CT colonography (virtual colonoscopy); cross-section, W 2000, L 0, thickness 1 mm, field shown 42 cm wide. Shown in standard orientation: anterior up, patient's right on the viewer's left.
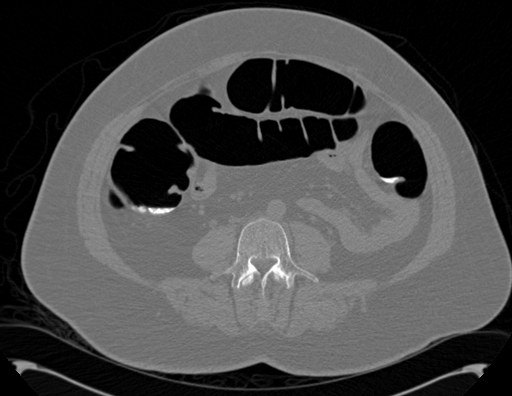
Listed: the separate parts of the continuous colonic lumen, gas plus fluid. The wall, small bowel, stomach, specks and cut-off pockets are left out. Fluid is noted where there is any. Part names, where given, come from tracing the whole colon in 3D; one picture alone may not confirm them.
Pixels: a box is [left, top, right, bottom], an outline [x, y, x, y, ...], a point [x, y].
Patient supine: fluid settles along the back wall.
The slice lies about 3 cm above the top of the iliac crests. Colon lumen: 6 pieces.
1. Ascending colon, on the patient's right: [110, 194, 122, 206]; 0.6 cm wide.
2. Ascending colon, on the patient's right: [111, 119, 192, 213]; 4.3 cm wide; about 5% fluid, tagged bright, near 680 HU, up to 7 mm deep, fluid at [134, 205, 172, 213].
3. Transverse colon, across the midline: outline [198, 94, 219, 104, 210, 108, 215, 113, 254, 120, 261, 142, 262, 121, 275, 121, 281, 132, 281, 120, 297, 119, 308, 144, 303, 119, 325, 119, 334, 147, 258, 164, 213, 161, 199, 155, 170, 118, 171, 109, 179, 100]; 4.1 cm wide.
4. Sigmoid colon, near the midline: [227, 59, 363, 114]; 3.8 cm wide.
5. Transverse colon, on the patient's left: [332, 119, 356, 140]; 1.6 cm wide.
6. Descending colon, on the patient's left: [372, 122, 426, 197]; 3.7 cm wide; gas, with bright residue at its wall.
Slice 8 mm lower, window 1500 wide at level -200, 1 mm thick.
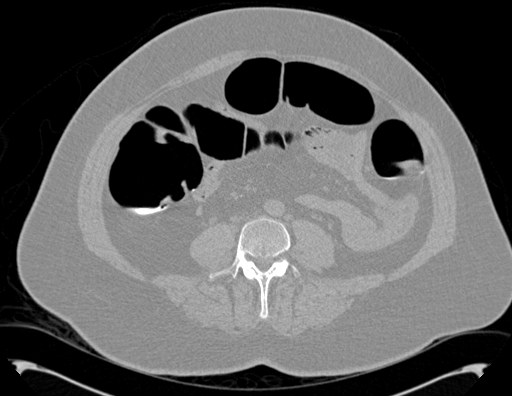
8 separate pieces of colon lumen.
1. Ascending colon, on the patient's right: [109, 121, 202, 213]; 5.2 cm wide; under 5% fluid, contrast-tagged, about 850 HU, up to 7 mm deep, fluid at [126, 205, 160, 213].
2. Ascending colon near the cecum, on the patient's right: outline [158, 106, 165, 107, 171, 110, 178, 117, 184, 131, 181, 132, 167, 128, 146, 117, 146, 114, 151, 109]; 1.5 cm wide.
3. Transverse colon, on the patient's right: outline [193, 104, 243, 125, 240, 156, 220, 159, 201, 150, 196, 128, 185, 115, 187, 108]; 3.3 cm wide.
4. Sigmoid colon, near the midline: [225, 58, 280, 113]; 4.2 cm wide.
5. Transverse colon, near the midline: [246, 129, 258, 152]; 0.9 cm wide.
6. Transverse colon, near the midline: [266, 133, 283, 147]; 0.6 cm wide.
7. Sigmoid colon, on the patient's left: [283, 62, 373, 124]; 3.8 cm wide.
8. Descending colon, on the patient's left: [371, 120, 422, 176]; 3.3 cm wide.
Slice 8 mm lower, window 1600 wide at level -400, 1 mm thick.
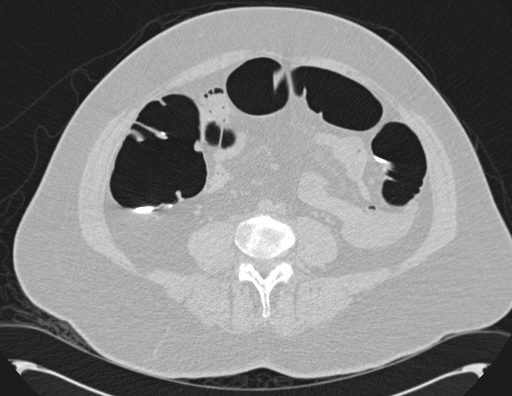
6 separate pieces of colon lumen.
1. Ascending colon near the cecum, on the patient's right: [110, 95, 206, 212]; 5.3 cm wide; a little fluid, tagged (1330 HU), up to 7 mm deep, fluid at [130, 204, 153, 212].
2. Transverse colon, on the patient's right: [206, 123, 219, 143]; 1.1 cm wide.
3. Transverse colon, on the patient's right: [222, 131, 233, 147]; 0.9 cm wide.
4. Sigmoid colon, near the midline: [227, 58, 287, 114]; 3.7 cm wide.
5. Sigmoid colon, on the patient's left: outline [299, 67, 334, 72, 365, 88, 380, 104, 378, 120, 362, 130, 327, 121, 321, 110, 316, 112, 309, 106, 305, 86, 299, 94, 296, 92, 292, 73]; 3.9 cm wide.
6. Descending colon, on the patient's left: [372, 123, 425, 204]; 3.1 cm wide; gas, with bright residue at its wall.